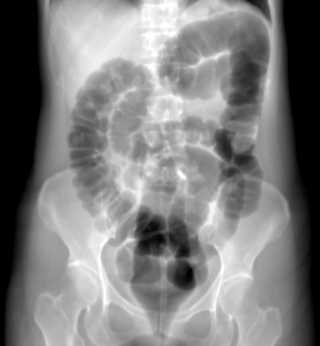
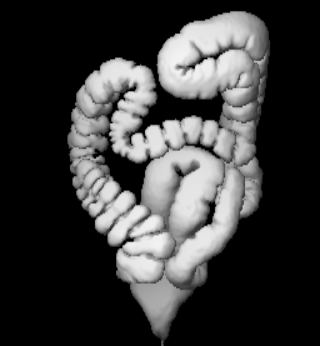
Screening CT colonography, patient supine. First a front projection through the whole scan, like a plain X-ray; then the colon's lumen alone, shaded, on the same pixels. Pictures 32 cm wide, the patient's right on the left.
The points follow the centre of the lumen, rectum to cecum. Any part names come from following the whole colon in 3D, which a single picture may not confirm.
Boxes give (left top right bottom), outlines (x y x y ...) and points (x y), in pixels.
Rectum: (164 335) -> (171 298) -> (178 274) -> (169 261).
Upper rectum or lowest sigmoid colon: (169 261) -> (148 240) -> (161 222).
Sigmoid colon: (161 222) -> (162 190) -> (181 159) -> (211 172) -> (193 207) -> (184 238) -> (197 262) -> (185 277) -> (193 251) -> (223 228) -> (232 190) -> (232 176).
Sigmoid-descending junction: (232 176) -> (231 204) -> (250 186) -> (250 168).
Descending colon: (250 168) -> (233 145) -> (248 110) -> (253 74) -> (253 41).
Left colic (splenic) flexure: (253 41) -> (228 30) -> (201 37).
Transverse colon: (201 37) -> (173 62) -> (197 85) -> (231 65) -> (242 92) -> (246 126) -> (229 151) -> (201 130) -> (163 139) -> (128 150) -> (130 114) -> (140 100).
Hepatic flexure: (140 100) -> (126 75) -> (101 89).
Ascending colon: (101 89) -> (89 118) -> (85 156) -> (96 190) -> (107 203).
Cecum-ascending junction: (107 203) -> (137 229).
Cecum: (137 229) -> (138 262).
The colon measures 165 cm along its middle. Gas 1,250 mL, fluid 70 mL. Most fluid lies in the transverse colon (30 mL). Widest in the sigmoid colon, 3.9 cm. Above the iliac crests, the splenic flexure rises 14 cm and the hepatic flexure 9 cm.